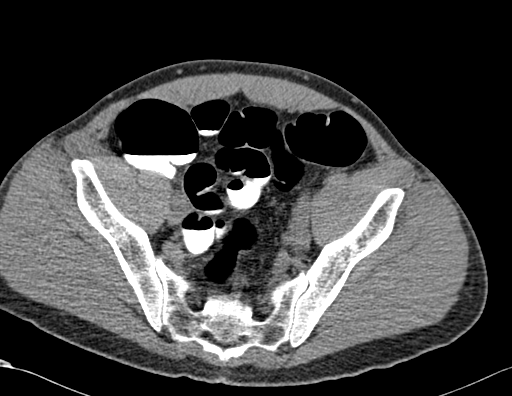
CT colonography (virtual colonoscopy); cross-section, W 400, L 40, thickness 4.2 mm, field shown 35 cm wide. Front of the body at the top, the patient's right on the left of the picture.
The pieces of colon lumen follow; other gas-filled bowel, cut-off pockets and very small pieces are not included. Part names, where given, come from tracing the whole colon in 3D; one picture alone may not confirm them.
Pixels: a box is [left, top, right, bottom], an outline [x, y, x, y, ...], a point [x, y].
Position: supine (lying on the back), as the fluid layers on the posterior side.
Level: about 9 cm below the iliac crests. 3 separate pieces of colon lumen.
1. Cecum, on the patient's right: [124, 100, 197, 176]; 4.4 cm wide; 20% of it is fluid, contrast-tagged, about 1000 HU, up to 17 mm deep, fluid at [126, 152, 194, 176].
2. Upper rectum or lowest sigmoid colon, near the midline: [213, 251, 232, 272]; 0.8 cm wide; no fluid.
3. Sigmoid colon, on the patient's left: [286, 113, 364, 165]; 2.8 cm wide; no fluid.